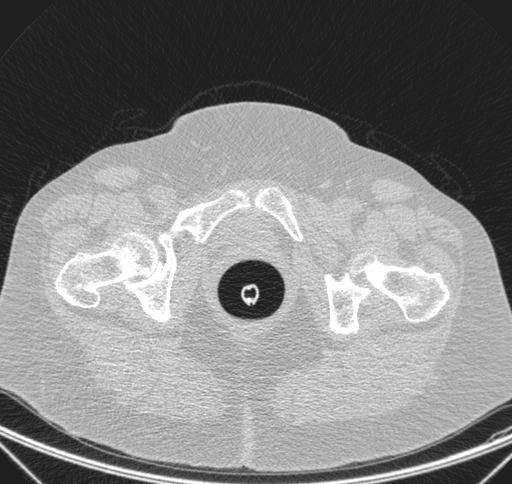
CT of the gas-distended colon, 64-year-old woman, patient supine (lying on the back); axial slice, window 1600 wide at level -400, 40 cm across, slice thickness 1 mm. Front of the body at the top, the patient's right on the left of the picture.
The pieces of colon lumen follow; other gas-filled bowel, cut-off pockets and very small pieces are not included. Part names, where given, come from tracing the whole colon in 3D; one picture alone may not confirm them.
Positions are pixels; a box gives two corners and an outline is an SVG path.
Level: about 14 cm below the top of the iliac crests. The open lumen of the colon shows in one place.
1. Rectum, near the midline: x1=218 y1=261 x2=283 y2=318 (without the non-lumen island at outline M246 282H254L259 287L260 290V297L256 304L253 306H247L243 303L240 298L239 293L241 286Z); 1.9 cm wide; gas-filled, no fluid.
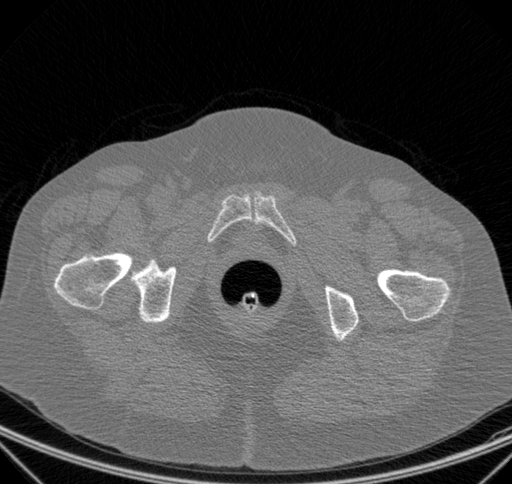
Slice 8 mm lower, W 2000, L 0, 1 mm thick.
The open lumen of the colon shows in one place.
1. Rectum, near the midline: x1=222 y1=261 x2=280 y2=305; 2.2 cm wide; filled with gas.
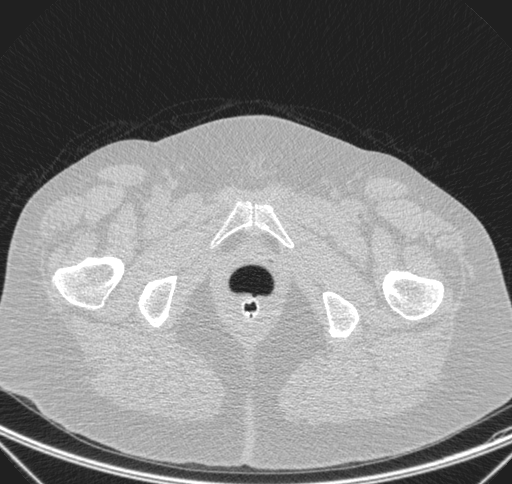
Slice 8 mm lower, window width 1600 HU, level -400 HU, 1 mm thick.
The open lumen of the colon shows in one place.
1. Rectum, near the midline: x1=230 y1=266 x2=272 y2=295; 2.0 cm wide; no fluid.